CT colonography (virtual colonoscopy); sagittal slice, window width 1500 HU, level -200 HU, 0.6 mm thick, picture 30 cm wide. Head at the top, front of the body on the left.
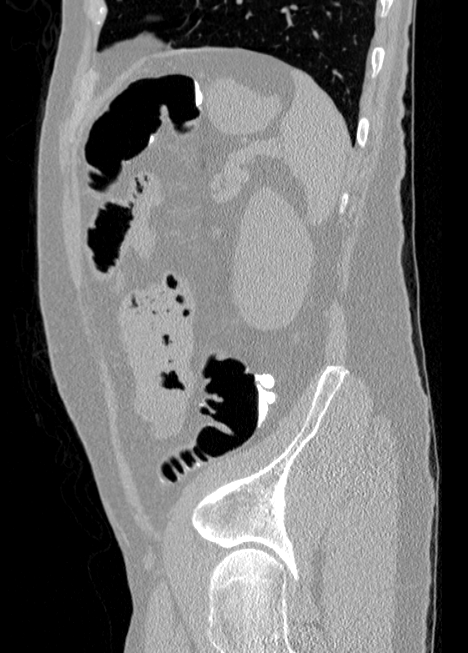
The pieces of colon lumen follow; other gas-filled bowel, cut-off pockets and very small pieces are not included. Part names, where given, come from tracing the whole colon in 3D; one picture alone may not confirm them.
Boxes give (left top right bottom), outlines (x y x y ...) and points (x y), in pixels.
Patient supine: fluid settles along the back wall.
The plane lies 9 cm left of the midline. 3 separate pieces of colon lumen.
Left colic (splenic) flexure running into the transverse colon at outline (168 75 189 77 193 85 196 82 201 95 198 114 183 121 181 130 177 129 167 105 160 104 160 124 149 134 150 143 148 140 131 158 121 159 115 178 104 188 93 188 91 174 105 175 86 158 93 125 133 82): 3.3 cm wide, under 5% fluid, tagged (1320 HU), up to 5 mm deep, fluid at (194 85 201 108). Sigmoid colon at (163 464 175 481): 0.5 cm wide, filled with gas. Junction of the sigmoid and descending colon at outline (211 357 216 361 230 358 240 362 244 375 264 376 272 397 263 420 255 425 246 440 215 456 201 450 206 458 203 460 194 450 203 428 213 427 225 435 234 435 231 427 211 415 217 410 207 401 224 401 217 392 206 389 212 378 206 377 204 372): 2.9 cm wide, fluid fills about 15%, contrast-tagged, about 1200 HU, up to 12 mm deep, fluid at (254 375 272 425).